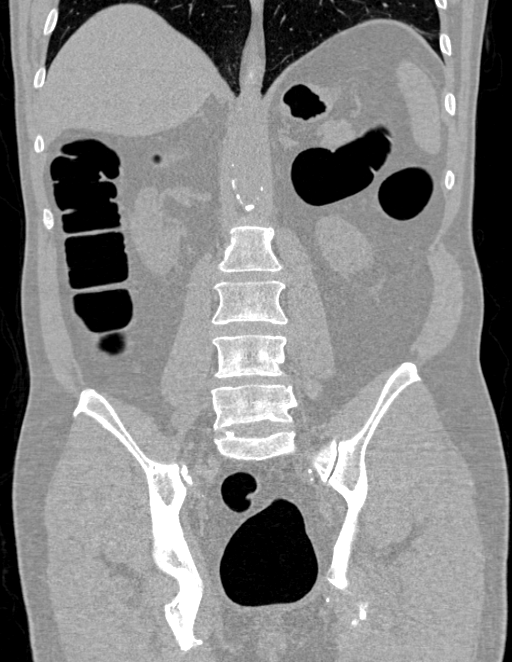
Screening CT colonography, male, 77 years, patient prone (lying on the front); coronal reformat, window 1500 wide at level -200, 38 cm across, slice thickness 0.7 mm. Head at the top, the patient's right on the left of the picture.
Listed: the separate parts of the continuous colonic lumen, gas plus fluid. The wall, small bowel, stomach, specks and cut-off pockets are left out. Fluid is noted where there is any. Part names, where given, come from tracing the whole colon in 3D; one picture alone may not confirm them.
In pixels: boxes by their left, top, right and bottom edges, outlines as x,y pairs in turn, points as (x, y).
The open lumen of the colon shows in 8 places.
1. Colon, on the patient's right: (l=51, t=140, r=119, b=232); 3.1 cm wide.
2. Colon, on the patient's right: (l=65, t=233, r=127, b=287); 3.7 cm wide.
3. Colon, on the patient's right: (l=74, t=290, r=131, b=331); 2.9 cm wide.
4. Colon, on the patient's right: (l=101, t=334, r=122, b=353); 1.1 cm wide.
5. Colon, near the midline: (l=220, t=499, r=317, b=605); 6.5 cm wide.
6. Colon, near the midline: (l=222, t=472, r=255, b=511); 1.9 cm wide.
7. Colon, on the patient's left: outline (382,128,387,133,382,132,389,142,389,150,377,169,368,167,372,179,367,186,319,205,306,202,298,194,292,180,292,166,300,153,316,148,334,153,371,130); 4.0 cm wide.
8. Colon, on the patient's left: (l=379, t=168, r=431, b=219); 3.4 cm wide.